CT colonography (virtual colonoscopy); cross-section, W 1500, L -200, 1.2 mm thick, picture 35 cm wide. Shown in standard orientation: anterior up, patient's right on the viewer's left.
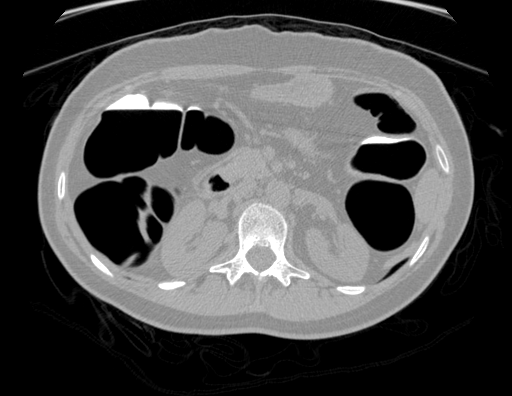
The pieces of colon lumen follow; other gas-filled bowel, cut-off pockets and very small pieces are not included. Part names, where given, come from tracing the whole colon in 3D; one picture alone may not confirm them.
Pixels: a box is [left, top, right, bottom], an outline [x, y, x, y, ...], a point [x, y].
The fluid lies against the anterior wall of the bowel, so the patient is prone.
Level: about 12 cm above the top of the iliac crests. The open lumen of the colon shows in 7 places.
1. Ascending colon near the hepatic flexure, on the patient's right: [74, 177, 150, 264]; 4.1 cm wide; filled with gas.
2. Transverse colon, on the patient's right: [84, 94, 183, 177]; 4.6 cm wide; 15% of it is fluid, contrast-tagged, about 1040 HU, up to 12 mm deep, fluid at [106, 94, 183, 111].
3. Hepatic flexure, on the patient's right: [147, 216, 161, 243]; 0.9 cm wide; gas-filled, no fluid.
4. Hepatic flexure, on the patient's right: [152, 187, 172, 221]; 1.4 cm wide; gas only.
5. Transverse colon, on the patient's right: [181, 106, 233, 153]; 2.4 cm wide; under 5% fluid, tagged (560 HU), up to 4 mm deep, fluid at [186, 106, 199, 111].
6. Descending colon, on the patient's left: [346, 181, 413, 250]; 4.1 cm wide; gas-filled, no fluid.
7. Transverse colon near the splenic flexure, on the patient's left: [352, 137, 425, 178]; 2.7 cm wide; fluid fills about 10%, tagged bright, near 1130 HU, up to 6 mm deep, fluid at [362, 137, 402, 145].